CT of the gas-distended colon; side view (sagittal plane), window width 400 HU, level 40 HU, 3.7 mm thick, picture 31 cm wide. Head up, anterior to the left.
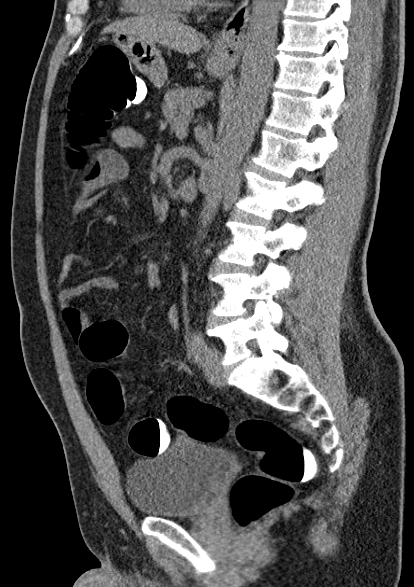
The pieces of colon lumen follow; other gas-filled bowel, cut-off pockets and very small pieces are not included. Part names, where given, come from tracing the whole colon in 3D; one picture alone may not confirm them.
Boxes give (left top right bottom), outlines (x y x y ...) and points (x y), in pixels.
The fluid lies against the back wall of the bowel, so the patient is supine (lying on the back).
The plane lies 2 cm left of the midline. Colon lumen: 7 pieces.
Transverse colon at outline (107 46 121 53 130 74 144 84 146 91 140 100 125 96 123 99 129 102 127 106 115 109 106 105 104 108 111 114 100 121 107 125 91 138 77 141 72 137 80 136 68 129 73 122 70 114 89 116 70 109 70 96 79 95 72 88 94 53): 3.7 cm wide, fluid fills about 5%, contrast-tagged, about 1260 HU, up to 10 mm deep, fluid at (134 78 146 100). Sigmoid colon at (81 321 126 360): 2.6 cm wide, filled with gas. Sigmoid colon at (88 371 122 422): 2.3 cm wide, gas only. Sigmoid colon at (129 420 168 454): 2.5 cm wide, about 25% fluid, tagged bright, near 970 HU, up to 10 mm deep, fluid at (156 420 168 452). Rectosigmoid region at (169 397 226 440): 2.5 cm wide, no fluid. Rectum at outline (248 477 262 478 284 486 290 491 289 497 243 522 235 514 233 492 240 481): 2.8 cm wide, gas only. Rectum near the sigmoid colon at outline (251 421 271 425 300 450 308 451 315 462 312 476 302 480 267 472 262 462 269 454 268 451 264 448 247 447 238 434 241 425): 2.5 cm wide, 15% of it is fluid, tagged bright, near 920 HU, up to 13 mm deep, fluid at (299 449 315 479).